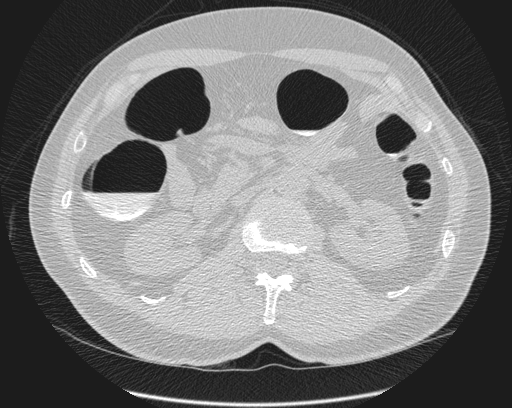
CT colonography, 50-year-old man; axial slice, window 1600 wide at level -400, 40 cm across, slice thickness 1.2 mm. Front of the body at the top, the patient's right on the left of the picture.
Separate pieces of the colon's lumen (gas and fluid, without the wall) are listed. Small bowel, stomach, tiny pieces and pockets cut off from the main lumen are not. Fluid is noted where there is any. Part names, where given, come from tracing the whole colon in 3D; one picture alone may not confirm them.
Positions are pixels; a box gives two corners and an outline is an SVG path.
Position: supine (lying on the back), as the fluid layers on the back side.
The slice lies about 11 cm above the top of the iliac crests. 5 separate pieces of colon lumen.
| Part | Side | Place | Width | Content |
| --- | --- | --- | --- | --- |
| colonic loop | on the patient's right | x1=82 y1=140 x2=166 y2=221 | 5.3 cm | fluid fills about 35%, contrast-tagged, about 250 HU, up to 26 mm deep, fluid at x1=82 y1=189 x2=161 y2=221 |
| colonic loop | on the patient's right | x1=126 y1=68 x2=209 y2=140 | 4.4 cm | gas |
| colonic loop | on the patient's left | x1=277 y1=70 x2=347 y2=129 | 4.5 cm | gas-filled; some tagged residue lies along the wall |
| colonic loop | on the patient's left | x1=376 y1=115 x2=415 y2=152 | 2.5 cm | gas |
| colonic loop | on the patient's left | x1=403 y1=164 x2=429 y2=198 | 1.4 cm | gas |
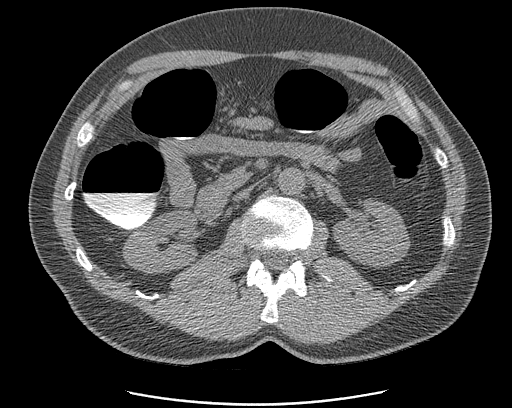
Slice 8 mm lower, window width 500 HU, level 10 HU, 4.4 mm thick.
Colon lumen: 5 pieces.
| Part | Side | Place | Width | Content |
| --- | --- | --- | --- | --- |
| colonic loop | on the patient's right | x1=83 y1=143 x2=162 y2=230 | 5.8 cm | 40% of it is fluid, tagged bright, near 260 HU, up to 33 mm deep, fluid at x1=83 y1=189 x2=159 y2=230 |
| colonic loop | on the patient's right | x1=133 y1=70 x2=214 y2=136 | 4.5 cm | gas, with bright residue at its wall |
| colonic loop | on the patient's left | x1=276 y1=70 x2=346 y2=129 | 4.2 cm | gas, with bright residue at its wall |
| colonic loop | on the patient's left | outline M386 116L398 120L406 130L415 136L413 141L420 149V156L415 163L408 165L397 164L393 163L388 157L385 147L388 144L381 142L376 130L378 120Z | 2.3 cm | gas |
| colonic loop | on the patient's left | x1=396 y1=169 x2=414 y2=176 | 0.6 cm | gas |
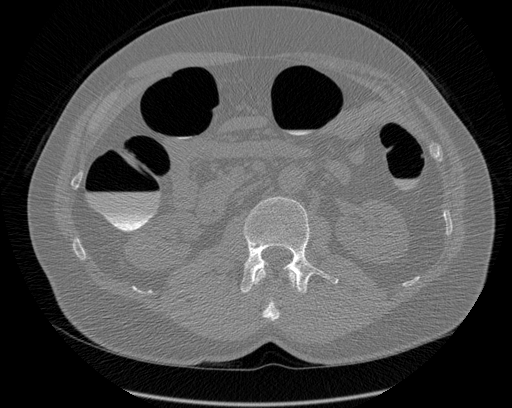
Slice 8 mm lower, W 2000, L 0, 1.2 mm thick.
5 separate pieces of colon lumen.
| Part | Side | Place | Width | Content |
| --- | --- | --- | --- | --- |
| colonic loop | on the patient's right | x1=85 y1=151 x2=160 y2=231 | 4.6 cm | fluid fills about 55%, contrast-tagged, about 290 HU, up to 34 mm deep, fluid at x1=85 y1=189 x2=160 y2=231 |
| colonic loop | on the patient's right | outline M137 136L148 137L162 147L167 154L169 161L167 171L162 174H156L144 162L138 159L131 149L129 150L125 146V143L128 140Z | 1.9 cm | gas |
| colonic loop | on the patient's right | x1=141 y1=67 x2=218 y2=135 | 4.7 cm | gas |
| colonic loop | near the midline | x1=271 y1=66 x2=342 y2=134 | 4.9 cm | about 5% fluid, contrast-tagged, about 350 HU, up to 5 mm deep, fluid at x1=286 y1=129 x2=312 y2=134 |
| colonic loop | on the patient's left | outline M390 123L405 130L415 139L421 150L419 157L423 159V165L414 186L409 189H402L397 185L394 180L395 175L389 168L387 154L394 145L386 147L381 141V130Z | 2.5 cm | fluid fills about 15%, about 200 HU, up to 11 mm deep, fluid at x1=394 y1=176 x2=417 y2=189 |